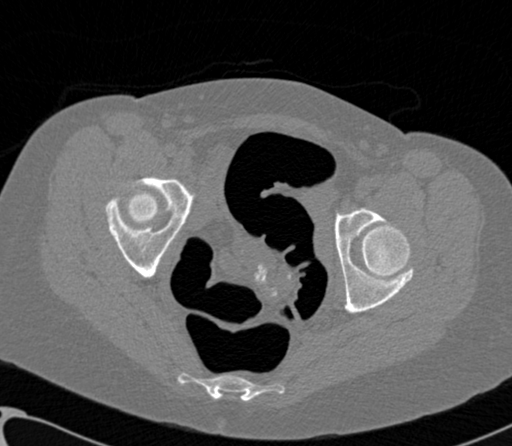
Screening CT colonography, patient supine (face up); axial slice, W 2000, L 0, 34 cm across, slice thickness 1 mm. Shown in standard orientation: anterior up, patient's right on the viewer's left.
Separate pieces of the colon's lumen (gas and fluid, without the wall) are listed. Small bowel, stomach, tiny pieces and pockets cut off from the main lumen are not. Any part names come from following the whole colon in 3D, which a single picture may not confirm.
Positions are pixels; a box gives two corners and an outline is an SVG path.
Height: about 11 cm below the top of the iliac crests. The open lumen of the colon shows in 3 places.
1. Colon, on the patient's right: outline M191 238L201 240L211 250L210 274L204 288L225 283L249 289L260 303L254 315L241 322L229 321L201 309L187 307L176 299L171 278Z; 2.4 cm wide; gas-filled, no fluid.
2. Colon, near the midline: x1=187 y1=314 x2=288 y2=372; 3.0 cm wide; gas only.
3. Colon, near the midline: outline M268 132L319 146L334 161L332 173L319 182L296 187L276 180L259 192L262 199L279 194L294 199L312 223L313 257L323 267L326 283L318 306L306 318H302L295 302L303 286L300 278L306 275L300 270L311 261L288 263L285 256L296 245L291 243L280 250L268 245L264 232L259 236L249 232L231 212L225 195L228 170L239 147L250 136Z; 3.4 cm wide; gas-filled, no fluid.